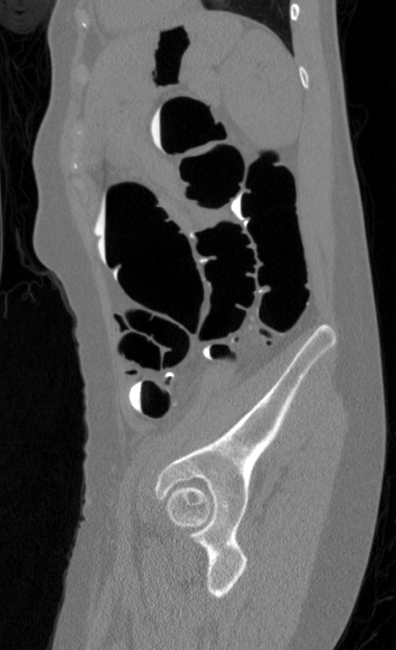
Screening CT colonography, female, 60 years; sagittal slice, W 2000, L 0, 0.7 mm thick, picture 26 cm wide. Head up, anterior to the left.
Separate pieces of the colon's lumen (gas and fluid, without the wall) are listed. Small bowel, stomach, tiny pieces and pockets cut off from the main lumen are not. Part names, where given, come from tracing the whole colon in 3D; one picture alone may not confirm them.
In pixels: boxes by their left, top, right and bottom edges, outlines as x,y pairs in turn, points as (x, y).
The fluid lies against the anterior wall of the bowel, so the patient is prone (face down).
The plane lies 6 cm left of the midline. 7 separate pieces of colon lumen.
1. Loop of colon: outline (122,183,146,188,155,198,154,206,167,215,164,222,172,221,177,232,186,238,202,287,194,332,168,314,132,298,119,282,121,263,111,267,101,259,95,225,109,189); 4.9 cm wide; fluid fills about 5%, contrast-tagged, about 790 HU, up to 9 mm deep, fluid at (l=94, t=199, r=107, b=264).
2. Loop of colon: (l=129, t=379, r=168, b=417); 2.0 cm wide; fluid fills about 35%, tagged (1250 HU), up to 13 mm deep, fluid at (l=129, t=379, r=148, b=412).
3. Loop of colon: (l=151, t=97, r=225, b=152); 3.4 cm wide; about 10% fluid, tagged (840 HU), up to 9 mm deep, fluid at (l=151, t=108, r=164, b=150).
4. Loop of colon: (l=180, t=146, r=243, b=207); 3.3 cm wide; gas-filled, no fluid.
5. Loop of colon: (l=196, t=223, r=255, b=339); 2.4 cm wide; a trace of fluid.
6. Loop of colon: (l=211, t=345, r=229, b=357); 0.8 cm wide; gas, with bright residue at its wall.
7. Loop of colon: outline (264,153,272,153,276,159,271,164,276,168,283,166,293,178,294,213,306,273,303,286,308,296,304,307,284,331,262,320,250,320,260,310,264,294,272,288,269,284,260,285,258,272,264,262,258,256,258,245,231,208,239,194,252,192,246,186,249,169); 3.5 cm wide; under 5% fluid, tagged bright, near 1050 HU, fluid at (l=231, t=194, r=250, b=226).